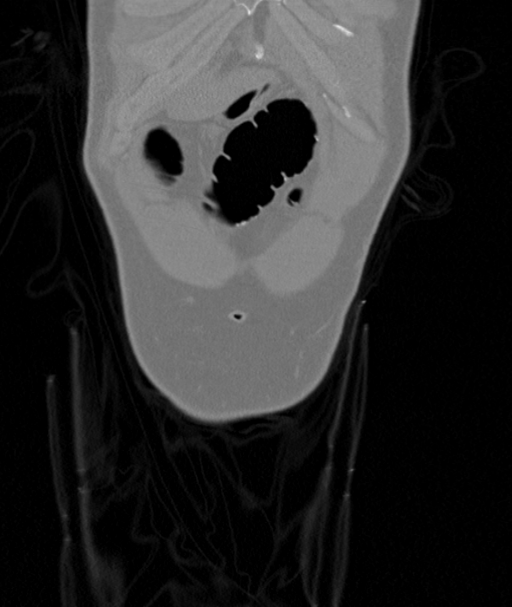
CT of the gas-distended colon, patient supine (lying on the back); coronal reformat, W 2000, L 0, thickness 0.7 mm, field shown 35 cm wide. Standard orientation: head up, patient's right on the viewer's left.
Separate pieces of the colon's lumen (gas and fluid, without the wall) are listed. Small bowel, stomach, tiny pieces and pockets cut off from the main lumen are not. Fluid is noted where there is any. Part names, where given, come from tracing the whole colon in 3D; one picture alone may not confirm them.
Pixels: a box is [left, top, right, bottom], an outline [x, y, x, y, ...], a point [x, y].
2 separate pieces of colon lumen.
1. Hepatic flexure, on the patient's right: [146, 130, 181, 174]; 1.9 cm wide.
2. Transverse colon, near the midline: outline [281, 99, 298, 100, 309, 112, 315, 129, 311, 156, 299, 173, 288, 176, 283, 170, 279, 172, 282, 183, 277, 187, 269, 185, 273, 195, 262, 206, 256, 205, 257, 213, 230, 222, 220, 213, 219, 203, 209, 196, 214, 182, 218, 182, 214, 165, 220, 156, 231, 160, 224, 145, 234, 129, 246, 122, 256, 129, 257, 113, 268, 112, 267, 106]; 4.0 cm wide.